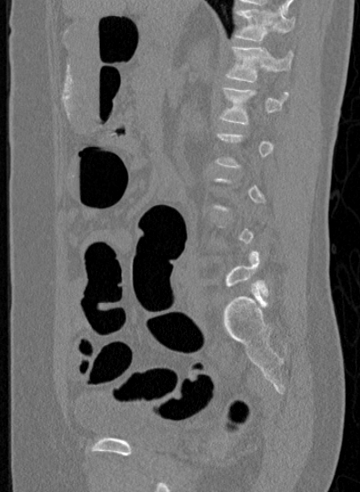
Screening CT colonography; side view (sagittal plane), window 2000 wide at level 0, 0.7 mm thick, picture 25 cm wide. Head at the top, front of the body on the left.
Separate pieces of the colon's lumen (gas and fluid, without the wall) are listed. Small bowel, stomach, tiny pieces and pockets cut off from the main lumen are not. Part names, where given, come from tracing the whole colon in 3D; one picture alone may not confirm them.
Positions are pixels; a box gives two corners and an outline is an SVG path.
The fluid lies against the anterior wall of the bowel, so the patient is prone.
The plane lies 2 cm right of the midline. The open lumen of the colon shows in 5 places.
1. Transverse colon: x1=63 y1=147 x2=127 y2=207; 4.0 cm wide; 20% of it is fluid, untagged (20 HU), up to 15 mm deep, fluid at x1=63 y1=156 x2=83 y2=204.
2. Transverse colon: outline M111 16L130 19L137 32L136 46L127 60L105 63L115 68L119 75L110 111L100 130L80 133L72 129L67 120L69 105L87 86L91 76L89 39L95 31L92 21Z; 3.1 cm wide; about 45% fluid, not tagged, about 40 HU, fluid at x1=92 y1=19 x2=99 y2=26 and x1=67 y1=31 x2=106 y2=133.
3. Sigmoid colon: x1=133 y1=205 x2=186 y2=310; 2.9 cm wide; no fluid.
4. Upper rectum or lowest sigmoid colon: x1=147 y1=313 x2=202 y2=351; 2.5 cm wide; gas-filled, no fluid.
5. Rectum: x1=230 y1=402 x2=247 y2=422; 1.2 cm wide; no fluid.